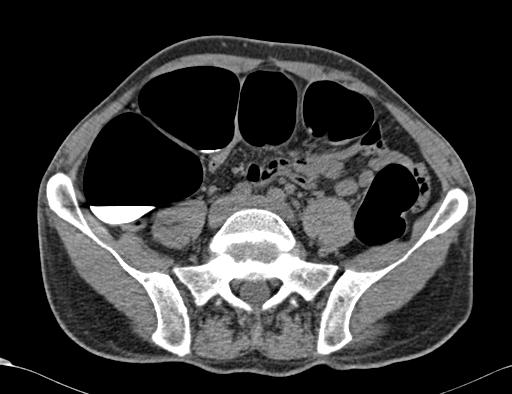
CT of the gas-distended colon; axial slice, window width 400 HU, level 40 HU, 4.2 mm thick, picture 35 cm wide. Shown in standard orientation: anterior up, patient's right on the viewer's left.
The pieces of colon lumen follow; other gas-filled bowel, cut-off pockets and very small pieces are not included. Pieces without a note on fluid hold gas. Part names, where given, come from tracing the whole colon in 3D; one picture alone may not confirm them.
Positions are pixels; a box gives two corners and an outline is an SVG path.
Position: supine, as the fluid layers on the back side.
The slice lies about 4 cm below the iliac crests. The open lumen of the colon shows in 5 places.
Cecum, on the patient's right, at x1=85 y1=114 x2=201 y2=223: 6.0 cm wide, fluid fills about 10%, contrast-tagged, about 1020 HU, up to 14 mm deep, fluid at x1=91 y1=204 x2=154 y2=223. Upper cecum or lowest ascending colon, on the patient's right, at x1=140 y1=68 x2=237 y2=148: 5.0 cm wide. Sigmoid colon, near the midline, at x1=240 y1=72 x2=294 y2=143: 3.7 cm wide. Sigmoid colon, on the patient's left, at x1=304 y1=82 x2=372 y2=139: 3.0 cm wide. Junction of the sigmoid and descending colon, on the patient's left, at x1=356 y1=166 x2=416 y2=242: 2.9 cm wide.